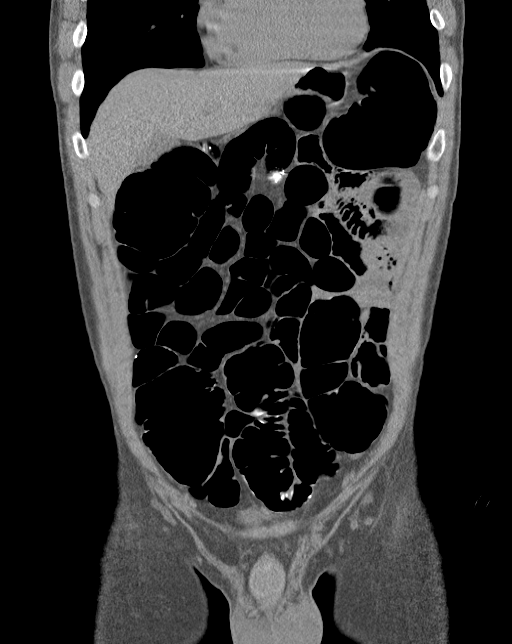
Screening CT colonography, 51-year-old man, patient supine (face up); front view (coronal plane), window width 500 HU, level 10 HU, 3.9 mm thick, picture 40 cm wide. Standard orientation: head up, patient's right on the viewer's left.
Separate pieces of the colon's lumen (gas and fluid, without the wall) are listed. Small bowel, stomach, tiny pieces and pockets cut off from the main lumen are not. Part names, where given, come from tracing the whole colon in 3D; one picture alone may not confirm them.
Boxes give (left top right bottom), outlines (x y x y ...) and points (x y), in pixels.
The open lumen of the colon shows in 16 places.
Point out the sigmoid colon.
Near the midline, (225 345 292 413), 3.4 cm wide, gas, with bright residue at its wall; near the midline, outline (257 422 279 426 271 430 281 432 280 438 285 439 288 447 286 453 268 455 270 461 286 459 287 465 280 467 278 473 280 475 289 469 291 474 289 484 277 492 278 499 288 503 279 509 272 509 256 495 241 471 250 465 247 463 238 467 233 456 234 445 237 440 246 438 243 434 247 428 252 427 258 431 263 429), 2.5 cm wide, gas-filled; some tagged residue lies along the wall; on the patient's left, outline (293 411 307 415 318 443 327 447 323 453 331 453 332 455 317 472 313 482 304 481 299 477 294 466 293 453 297 447 291 436 293 431 290 427 293 424 289 421 289 415), 2.4 cm wide, gas only; on the patient's left, (291 398 304 408), 0.6 cm wide, no fluid; on the patient's left, (294 484 310 503), 1.0 cm wide, filled with gas; on the patient's left, (301 297 359 366), 3.8 cm wide, gas-filled, no fluid; on the patient's left, (302 363 346 396), 1.9 cm wide, gas only; sigmoid colon near the descending colon, on the patient's left, outline (347 382 354 382 374 395 385 411 378 433 365 447 354 452 346 451 345 445 335 447 330 434 327 439 324 436 309 402 322 395 326 398 332 395 336 397), 4.3 cm wide, gas only.
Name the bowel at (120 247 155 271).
Ascending colon, 1.3 cm wide, filled with gas.
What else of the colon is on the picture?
Ascending colon near the hepatic flexure, on the patient's right, (114 149 215 257), 5.0 cm wide, gas only.
Cecum near the ascending colon, on the patient's right, outline (154 347 162 348 171 352 175 355 175 361 170 366 160 370 150 378 138 384 134 384 135 360 138 357 138 354 140 355 141 351), 2.0 cm wide, gas only.
Cecum, on the patient's right, (136 368 222 484), 5.4 cm wide, gas-filled, no fluid.
Transverse colon, on the patient's left, (286 97 323 127), 2.3 cm wide, no fluid.
Splenic flexure running into the transverse colon, on the patient's left, (324 52 435 168), 5.3 cm wide, gas-filled, no fluid.
Splenic flexure, on the patient's left, (360 74 367 89), 0.6 cm wide, no fluid.
Descending colon, on the patient's left, (381 190 392 203), 0.7 cm wide, filled with gas.